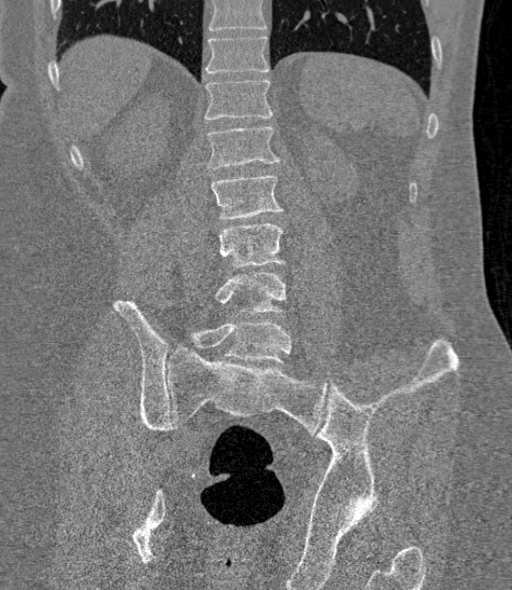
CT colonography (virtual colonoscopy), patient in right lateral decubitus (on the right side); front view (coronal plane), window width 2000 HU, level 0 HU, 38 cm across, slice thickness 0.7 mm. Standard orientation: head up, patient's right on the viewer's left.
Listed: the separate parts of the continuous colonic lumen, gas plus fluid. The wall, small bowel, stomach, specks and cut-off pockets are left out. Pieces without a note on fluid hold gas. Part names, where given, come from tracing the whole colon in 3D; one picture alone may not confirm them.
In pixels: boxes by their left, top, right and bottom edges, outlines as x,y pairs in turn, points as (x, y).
The open lumen of the colon shows in one place.
Rectum, near the midline, at (l=200, t=425, r=284, b=525): 4.2 cm wide, gas-filled; some tagged residue lies along the wall.